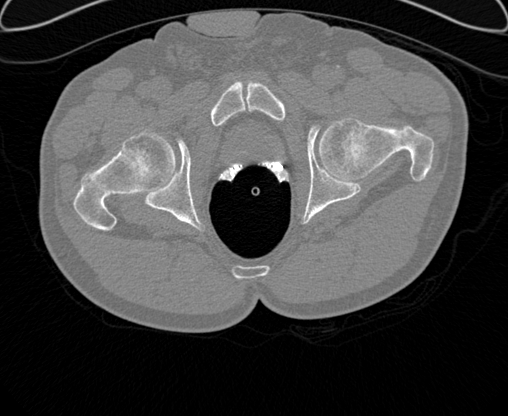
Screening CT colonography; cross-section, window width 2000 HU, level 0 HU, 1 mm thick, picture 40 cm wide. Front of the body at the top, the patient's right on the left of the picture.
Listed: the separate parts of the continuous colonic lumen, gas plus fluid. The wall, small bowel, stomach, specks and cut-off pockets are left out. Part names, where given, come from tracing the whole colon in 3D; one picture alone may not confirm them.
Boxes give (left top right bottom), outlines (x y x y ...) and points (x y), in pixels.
Patient prone (lying on the front): fluid settles along the front wall.
Level: about 16 cm below the top of the iliac crests. One piece of colon lumen.
1. Rectum, near the midline: (210 162 290 257); 6.2 cm wide; fluid fills about 10%, tagged bright, near 840 HU, up to 16 mm deep, fluid at (262 162 288 183) and (217 163 242 182).